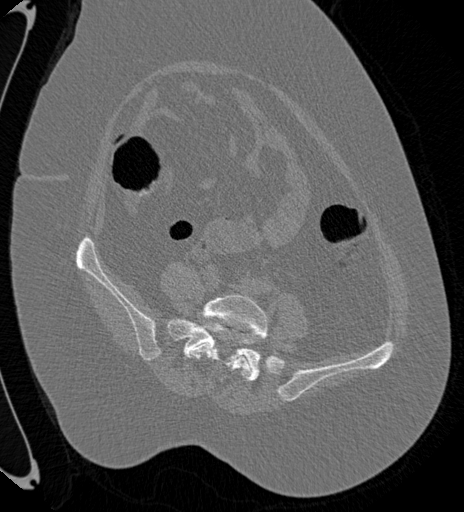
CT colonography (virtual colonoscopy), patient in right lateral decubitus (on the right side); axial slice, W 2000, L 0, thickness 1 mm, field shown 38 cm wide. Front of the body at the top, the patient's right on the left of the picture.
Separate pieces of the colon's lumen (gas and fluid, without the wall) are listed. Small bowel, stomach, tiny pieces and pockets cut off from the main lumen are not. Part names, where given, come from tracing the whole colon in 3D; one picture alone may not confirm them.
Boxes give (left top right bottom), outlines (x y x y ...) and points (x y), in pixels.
Level: about 2 cm below the iliac crests. 2 separate pieces of colon lumen.
1. Cecum, on the patient's right: (113 137 159 189); 3.5 cm wide; gas-filled, no fluid.
2. Sigmoid-descending junction, on the patient's left: (321 205 361 241); 2.7 cm wide; gas-filled, no fluid.